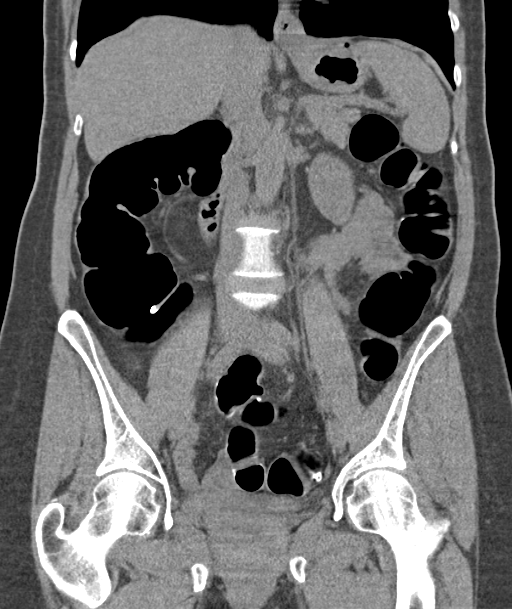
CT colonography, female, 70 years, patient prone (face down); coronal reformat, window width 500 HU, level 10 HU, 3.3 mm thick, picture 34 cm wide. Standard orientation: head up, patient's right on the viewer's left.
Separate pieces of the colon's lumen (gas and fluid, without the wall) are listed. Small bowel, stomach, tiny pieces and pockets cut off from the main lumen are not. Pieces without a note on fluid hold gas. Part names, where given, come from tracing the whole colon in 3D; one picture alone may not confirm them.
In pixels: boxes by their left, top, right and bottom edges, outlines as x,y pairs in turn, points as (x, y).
The open lumen of the colon shows in 12 places.
| Part | Side | Place | Width |
| --- | --- | --- | --- |
| right colic (hepatic) flexure running into the ascending colon | on the patient's right | outline (203,122,219,122,228,136,211,191,194,189,199,171,187,164,186,183,177,173,174,191,162,191,160,177,151,177,154,186,148,187,156,202,147,211,136,214,122,202,114,204,140,225,144,254,162,255,175,276,148,314,155,315,182,286,190,293,156,336,134,336,129,325,104,321,87,293,87,275,101,269,84,262,78,240,92,177,122,148) | 4.2 cm |
| sigmoid colon | near the midline | outline (244,356,250,357,257,363,258,370,254,382,261,392,251,393,245,399,236,401,224,409,218,396,219,384,223,378,230,375,230,368,239,357) | 1.8 cm |
| sigmoid colon | near the midline | (l=229, t=429, r=253, b=456) | 1.6 cm |
| sigmoid colon | near the midline | (l=236, t=467, r=262, b=489) | 1.4 cm |
| sigmoid colon | near the midline | (l=245, t=401, r=271, b=422) | 1.2 cm |
| sigmoid colon | near the midline | (l=269, t=459, r=300, b=493) | 1.7 cm |
| splenic flexure | on the patient's left | (l=351, t=115, r=397, b=158) | 2.6 cm |
| transverse colon | on the patient's left | outline (412,264,424,267,432,276,418,315,404,330,392,334,369,324,361,314,361,306,371,288,386,275,396,275,400,281,404,279,403,272,413,276,416,272) | 3.4 cm |
| sigmoid colon | on the patient's left | (l=364, t=342, r=396, b=378) | 1.6 cm |
| transverse colon | on the patient's left | (l=382, t=150, r=414, b=185) | 1.7 cm |
| transverse colon | on the patient's left | outline (414,218,435,218,433,220,436,224,426,226,424,230,429,235,443,237,447,241,446,246,435,257,420,251,413,251,405,246,401,240,400,230,403,221) | 1.7 cm |
| transverse colon | on the patient's left | outline (429,171,434,171,439,177,439,179,434,186,424,186,420,189,423,192,425,192,424,196,427,198,424,202,424,206,426,208,435,208,427,209,426,211,409,211,409,205,407,201,408,194,410,192,417,191,420,189,418,184) | 1.2 cm |